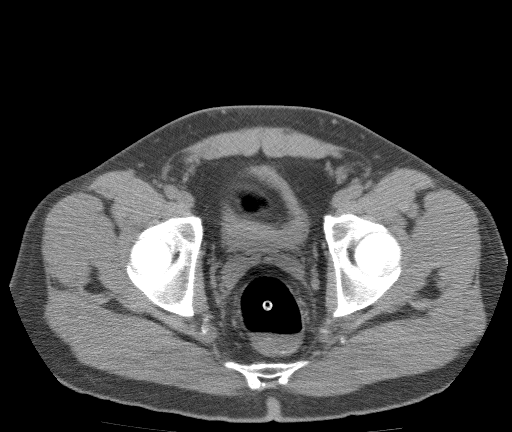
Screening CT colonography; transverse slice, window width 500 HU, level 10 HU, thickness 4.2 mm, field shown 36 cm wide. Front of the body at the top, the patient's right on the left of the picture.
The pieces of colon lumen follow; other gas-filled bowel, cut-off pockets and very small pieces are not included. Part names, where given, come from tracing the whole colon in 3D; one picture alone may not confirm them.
In pixels: boxes by their left, top, right and bottom edges, outlines as x,y pairs in turn, points as (x, y).
The fluid lies against the posterior wall of the bowel, so the patient is supine (lying on the back).
Level: about 12 cm below the iliac crests. One piece of colon lumen.
1. Rectum, near the midline: (l=242, t=279, r=300, b=356); 3.8 cm wide; fluid fills about 35%, not tagged, about 30 HU, up to 23 mm deep, fluid at (l=247, t=324, r=300, b=356).